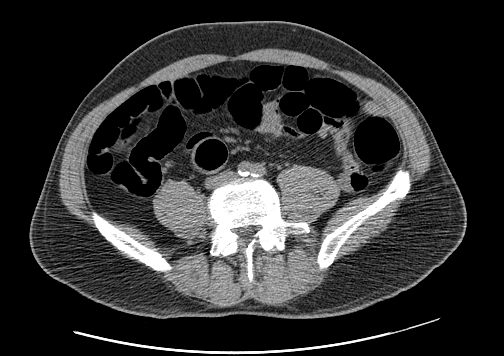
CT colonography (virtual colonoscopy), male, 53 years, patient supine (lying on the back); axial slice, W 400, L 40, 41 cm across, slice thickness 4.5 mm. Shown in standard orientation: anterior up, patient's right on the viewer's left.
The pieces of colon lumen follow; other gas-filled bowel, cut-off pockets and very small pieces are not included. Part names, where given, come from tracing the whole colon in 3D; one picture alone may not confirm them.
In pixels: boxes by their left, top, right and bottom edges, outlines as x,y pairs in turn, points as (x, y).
Height: about 2 cm below the top of the iliac crests. 4 separate pieces of colon lumen.
| Part | Side | Place | Width | Content |
| --- | --- | --- | --- | --- |
| colon | on the patient's right | (l=178, t=82, r=198, b=105) | 1.6 cm | no fluid |
| colon | near the midline | (l=230, t=85, r=261, b=123) | 1.9 cm | gas only |
| colon | on the patient's left | (l=307, t=80, r=354, b=115) | 2.6 cm | no fluid |
| colon | on the patient's left | (l=355, t=119, r=397, b=161) | 3.3 cm | gas-filled, no fluid |